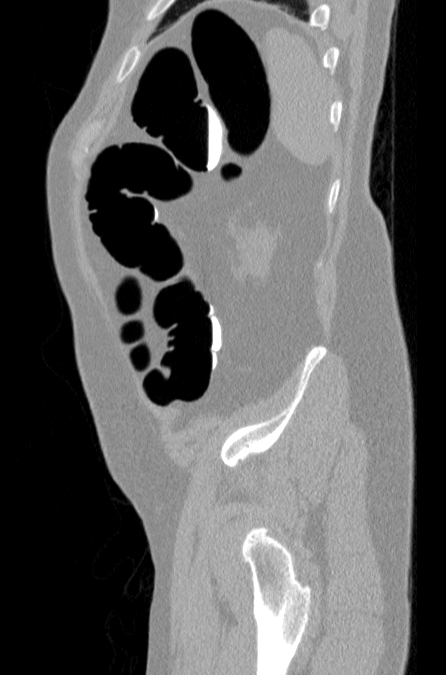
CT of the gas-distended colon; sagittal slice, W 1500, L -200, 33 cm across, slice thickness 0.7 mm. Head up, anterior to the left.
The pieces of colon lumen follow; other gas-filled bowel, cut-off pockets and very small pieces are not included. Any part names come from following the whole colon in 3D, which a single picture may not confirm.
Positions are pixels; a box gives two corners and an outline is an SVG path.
Patient supine (lying on the back): fluid settles along the back wall.
The plane lies 12 cm left of the midline. Colon lumen: 8 pieces.
1. Descending colon: outline M127 143L158 147L171 157L176 169L179 166L190 178L188 190L169 199L157 198L146 190L133 192L127 187L118 191L127 198L147 200L153 209L150 224L165 227L180 252V268L162 280L146 274L140 265L130 267L116 260L94 232L90 219V214L98 210L89 209L86 198L92 167L108 147L116 145L120 150Z; 4.0 cm wide; gas-filled; some tagged residue lies along the wall.
2. Sigmoid colon: x1=117 y1=279 x2=139 y2=313; 1.8 cm wide; gas-filled, no fluid.
3. Sigmoid colon near the descending colon: x1=122 y1=322 x2=141 y2=341; 1.3 cm wide; gas-filled, no fluid.
4. Junction of the sigmoid and descending colon: x1=131 y1=346 x2=148 y2=369; 1.3 cm wide; gas-filled, no fluid.
5. Transverse colon: outline M165 48H176L186 56L196 87L192 100H200L201 108L210 107L222 124L220 155L211 169L187 166L163 142V135L152 136L146 125L141 127L134 121L132 103L139 82L152 58Z; 4.3 cm wide; about 10% fluid, tagged bright, near 1050 HU, up to 13 mm deep, fluid at x1=206 y1=107 x2=222 y2=169.
6. Descending colon near the sigmoid colon: outline M182 281L189 282L212 307V316L221 328V346L202 394L190 401L174 398L162 405L152 401L143 383L155 369L164 379L170 377L171 368L161 362L175 348L169 345L175 336L169 333L178 323L160 325L154 316V306L163 289Z; 3.5 cm wide; 10% of it is fluid, contrast-tagged, about 1020 HU, up to 11 mm deep, fluid at x1=207 y1=307 x2=221 y2=369.
7. Descending colon running into the left colic (splenic) flexure: outline M209 10L222 13L243 30L254 45L265 75L268 123L262 139L248 153L236 151L230 144L229 129L193 52L195 18Z; 4.3 cm wide; gas-filled, no fluid.
8. Descending colon: x1=222 y1=164 x2=240 y2=178; 0.9 cm wide; gas only.